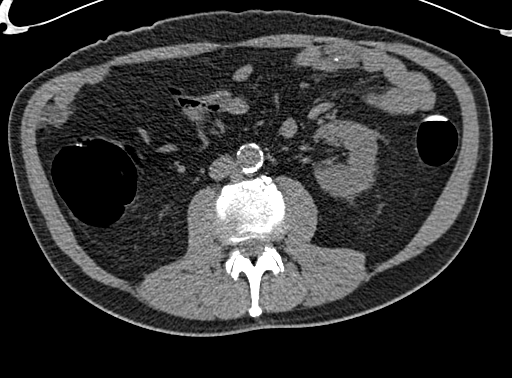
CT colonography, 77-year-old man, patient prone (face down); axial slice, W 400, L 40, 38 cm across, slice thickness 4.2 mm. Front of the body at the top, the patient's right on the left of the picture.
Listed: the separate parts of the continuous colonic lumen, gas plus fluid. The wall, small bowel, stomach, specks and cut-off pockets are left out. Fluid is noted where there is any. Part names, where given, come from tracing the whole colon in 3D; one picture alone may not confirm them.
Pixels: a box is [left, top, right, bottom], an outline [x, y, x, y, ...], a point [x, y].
Height: about 6 cm above the iliac crests. 2 separate pieces of colon lumen.
Colon, on the patient's right, at [53, 141, 135, 224]: 4.4 cm wide. Colon, on the patient's left, at [418, 116, 456, 163]: 2.8 cm wide, 10% of it is fluid, contrast-tagged, about 340 HU, up to 5 mm deep, fluid at [425, 116, 446, 122].